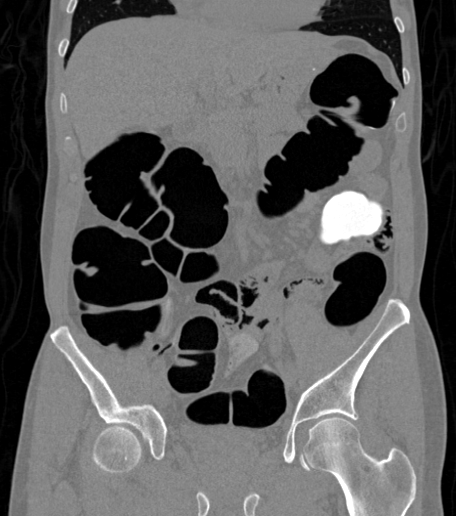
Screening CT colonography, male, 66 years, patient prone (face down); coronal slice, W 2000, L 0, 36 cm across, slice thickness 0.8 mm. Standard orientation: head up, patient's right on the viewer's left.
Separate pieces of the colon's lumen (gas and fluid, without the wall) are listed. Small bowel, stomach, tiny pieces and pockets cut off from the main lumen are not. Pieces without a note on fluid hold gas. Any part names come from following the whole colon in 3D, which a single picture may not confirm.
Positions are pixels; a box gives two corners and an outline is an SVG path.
The open lumen of the colon shows in 15 places.
1. Cecum near the ascending colon, on the patient's right: x1=72 y1=226 x2=166 y2=306; 3.8 cm wide.
2. Cecum, on the patient's right: x1=82 y1=306 x2=159 y2=348; 2.7 cm wide.
3. Transverse colon near the right colic (hepatic) flexure, on the patient's right: outline M141 132L157 136L164 148L149 170L139 172L138 178L157 207L135 228L121 221L131 201L124 205L116 219L98 209L90 198L92 190L85 185L92 178L86 176L85 169L120 137Z; 3.8 cm wide.
4. Transverse colon, on the patient's right: outline M161 211L164 212L168 217L167 226L162 234L160 237L154 239L144 237L139 231Z; 1.4 cm wide.
5. Transverse colon, on the patient's right: x1=152 y1=147 x2=227 y2=247; 4.2 cm wide.
6. Transverse colon, on the patient's right: outline M164 239L172 246L180 250L182 253L175 274L165 269L155 259L152 251V246Z; 1.8 cm wide.
7. Sigmoid colon, on the patient's right: x1=168 y1=353 x2=214 y2=392; 1.9 cm wide.
8. Sigmoid colon, near the midline: x1=179 y1=316 x2=217 y2=349; 2.5 cm wide.
9. Transverse colon, on the patient's right: x1=181 y1=253 x2=217 y2=282; 2.1 cm wide.
10. Sigmoid colon, near the midline: x1=187 y1=393 x2=228 y2=423; 2.3 cm wide.
11. Sigmoid colon, near the midline: x1=232 y1=371 x2=285 y2=426; 3.0 cm wide.
12. Transverse colon, on the patient's left: outline M321 111L332 113L326 114L338 118L362 139L358 153L351 156L346 172L338 174L333 183L315 190L305 187L301 199L291 208L281 214L266 215L260 209L258 195L260 191L267 194L265 184H272L265 175L267 163L275 156L285 161L283 148L295 134L311 133L307 127L311 119L318 117L331 126L338 125Z; 4.2 cm wide.
13. Descending colon running into the splenic flexure, on the patient's left: outline M347 54L360 55L372 61L397 92L389 99L392 102L390 111L379 127L357 120L360 118L357 114L361 100L355 94L345 99L348 105H322L311 98L310 90L316 77L338 57Z; 3.2 cm wide; gas-filled; some tagged residue lies along the wall.
14. Descending colon, on the patient's left: x1=320 y1=191 x2=383 y2=243; 3.3 cm wide; fluid-filled, almost no gas, tagged bright, near 1050 HU.
15. Junction of the sigmoid and descending colon, on the patient's left: x1=325 y1=253 x2=385 y2=325; 3.5 cm wide.